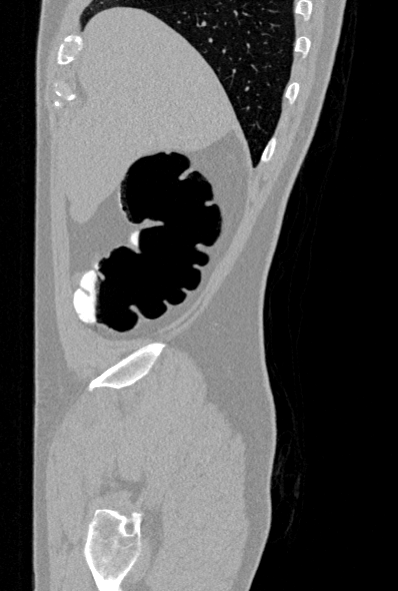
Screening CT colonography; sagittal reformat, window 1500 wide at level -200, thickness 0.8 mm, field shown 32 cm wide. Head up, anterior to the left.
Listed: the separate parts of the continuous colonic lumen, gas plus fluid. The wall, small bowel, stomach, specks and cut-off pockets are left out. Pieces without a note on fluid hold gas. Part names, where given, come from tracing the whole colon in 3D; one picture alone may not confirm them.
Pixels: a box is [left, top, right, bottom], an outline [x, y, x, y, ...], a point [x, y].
Position: prone, as the fluid layers on the anterior side.
The plane lies 12 cm right of the midline. Colon lumen: one piece.
1. Ascending colon near the hepatic flexure: outline [159, 153, 184, 156, 188, 167, 177, 179, 200, 174, 212, 195, 203, 205, 218, 208, 218, 236, 211, 245, 194, 245, 207, 256, 204, 265, 191, 265, 199, 282, 191, 290, 182, 287, 185, 295, 177, 303, 164, 298, 166, 308, 156, 317, 129, 304, 137, 317, 130, 328, 118, 330, 97, 319, 88, 323, 73, 304, 81, 279, 98, 259, 121, 247, 140, 254, 131, 236, 164, 225, 148, 217, 136, 223, 121, 214, 128, 208, 120, 198, 126, 197, 122, 184, 129, 169]; 4.4 cm wide; about 10% fluid, tagged (600 HU), up to 25 mm deep, fluid at [131, 230, 140, 245] and [73, 259, 103, 323].